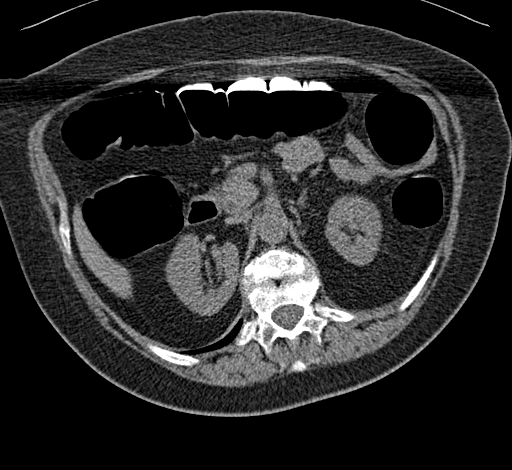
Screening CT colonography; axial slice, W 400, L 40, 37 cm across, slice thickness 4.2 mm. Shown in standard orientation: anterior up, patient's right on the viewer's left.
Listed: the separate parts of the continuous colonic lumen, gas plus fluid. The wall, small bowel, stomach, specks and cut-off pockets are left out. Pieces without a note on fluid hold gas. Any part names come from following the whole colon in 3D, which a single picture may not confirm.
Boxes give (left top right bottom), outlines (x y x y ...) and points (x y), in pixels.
The fluid lies against the anterior wall of the bowel, so the patient is prone (face down).
Level: about 12 cm above the iliac crests. 5 separate pieces of colon lumen.
Colonic loop, on the patient's right, at outline (145 92 158 95 169 128 165 97 171 94 191 137 177 141 169 129 167 141 134 141 125 146 125 136 120 133 96 154 88 156 75 152 66 141 64 126 82 108): 3.4 cm wide. Colonic loop, on the patient's right, at (84 178 182 255): 4.7 cm wide. Colonic loop, across the midline, at (180 77 339 136): 4.0 cm wide, 25% of it is fluid, tagged (550 HU), up to 14 mm deep, fluid at (180 77 332 96). Colonic loop, on the patient's left, at (367 93 430 162): 4.3 cm wide. Colonic loop, on the patient's left, at (394 179 441 226): 2.9 cm wide.